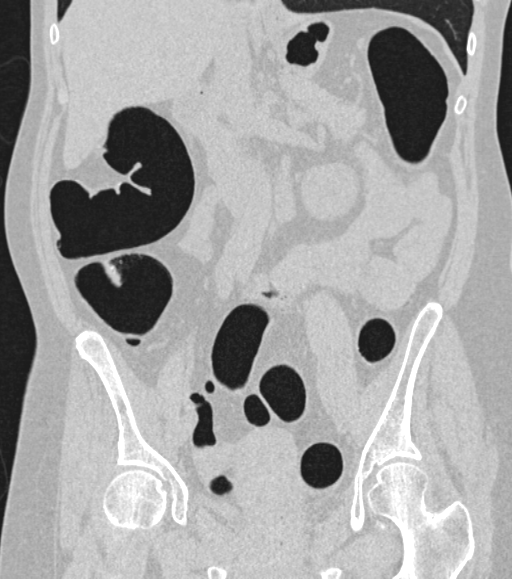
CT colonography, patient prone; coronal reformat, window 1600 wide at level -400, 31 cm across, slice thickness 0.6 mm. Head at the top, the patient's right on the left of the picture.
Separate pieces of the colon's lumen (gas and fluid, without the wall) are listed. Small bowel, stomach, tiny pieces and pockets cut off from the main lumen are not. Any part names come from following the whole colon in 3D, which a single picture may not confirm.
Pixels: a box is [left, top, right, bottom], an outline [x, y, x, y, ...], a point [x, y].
7 separate pieces of colon lumen.
1. Transverse colon running into the right colic (hepatic) flexure, on the patient's right: outline [131, 108, 149, 110, 169, 123, 178, 135, 191, 165, 190, 203, 177, 224, 154, 241, 68, 258, 60, 251, 58, 242, 62, 235, 51, 210, 51, 192, 58, 182, 76, 182, 90, 200, 102, 190, 112, 189, 119, 194, 122, 184, 152, 195, 151, 188, 131, 178, 143, 166, 139, 160, 123, 174, 104, 157, 110, 123, 116, 114]; 3.5 cm wide; filled with gas.
2. Cecum, on the patient's right: [76, 255, 171, 332]; 3.0 cm wide; gas-filled, no fluid.
3. Sigmoid colon, near the midline: [212, 305, 267, 388]; 2.5 cm wide; no fluid.
4. Sigmoid colon, near the midline: [260, 365, 304, 420]; 2.4 cm wide; filled with gas.
5. Sigmoid colon, on the patient's left: [301, 444, 341, 486]; 2.4 cm wide; no fluid.
6. Junction of the sigmoid and descending colon, on the patient's left: [359, 319, 394, 360]; 2.1 cm wide; no fluid.
7. Descending colon running into the splenic flexure, on the patient's left: [368, 28, 447, 160]; 4.1 cm wide; filled with gas.